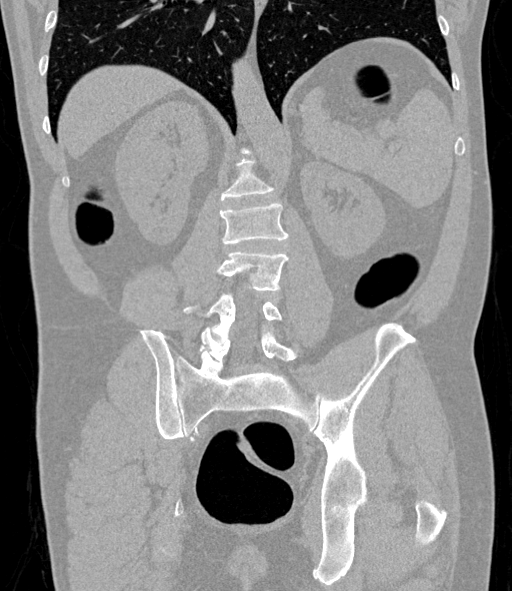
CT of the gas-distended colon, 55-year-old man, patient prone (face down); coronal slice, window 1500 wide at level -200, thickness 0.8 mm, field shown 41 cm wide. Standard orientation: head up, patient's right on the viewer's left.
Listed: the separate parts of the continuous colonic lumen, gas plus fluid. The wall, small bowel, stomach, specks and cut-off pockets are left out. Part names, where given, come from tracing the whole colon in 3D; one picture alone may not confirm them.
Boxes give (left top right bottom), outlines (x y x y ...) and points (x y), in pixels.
5 separate pieces of colon lumen.
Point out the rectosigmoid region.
Near the midline, (244 422 293 469), 3.0 cm wide, gas-filled, no fluid.
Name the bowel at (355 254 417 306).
Descending colon, 3.0 cm wide, gas-filled, no fluid.
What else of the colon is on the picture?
Ascending colon near the hepatic flexure, on the patient's right, (76 203 112 244), 2.8 cm wide, gas only.
Rectum, near the midline, outline (224 430 236 433 235 445 249 463 288 485 292 500 284 514 269 522 230 523 211 515 201 503 196 488 201 461 213 437), 5.2 cm wide, filled with gas.
Descending colon near the splenic flexure, on the patient's left, (357 66 388 96), 2.1 cm wide, no fluid.